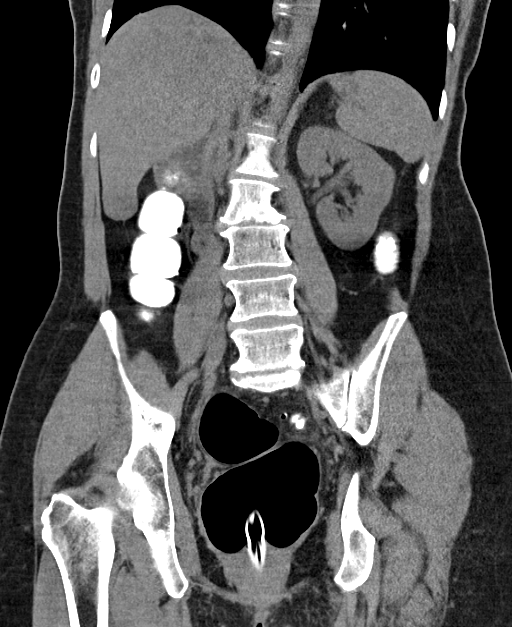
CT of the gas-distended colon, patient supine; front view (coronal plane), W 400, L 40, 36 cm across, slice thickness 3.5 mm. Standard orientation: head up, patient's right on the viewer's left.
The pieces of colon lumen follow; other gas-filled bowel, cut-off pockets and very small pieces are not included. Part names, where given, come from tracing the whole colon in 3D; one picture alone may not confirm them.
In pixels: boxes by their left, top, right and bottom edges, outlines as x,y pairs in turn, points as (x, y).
Colon lumen: 4 pieces.
1. Ascending colon, on the patient's right: (l=130, t=192, r=182, b=305); 3.1 cm wide; fluid-filled, almost no gas, contrast-tagged, about 1390 HU.
2. Upper rectum or lowest sigmoid colon, near the midline: (l=200, t=397, r=276, b=462); 4.1 cm wide; gas only.
3. Rectum, across the midline: (l=202, t=444, r=317, b=550); 4.4 cm wide; gas-filled; some tagged residue lies along the wall.
4. Descending colon, on the patient's left: (l=374, t=231, r=398, b=273); 1.7 cm wide; fluid-filled, almost no gas, contrast-tagged, about 700 HU.